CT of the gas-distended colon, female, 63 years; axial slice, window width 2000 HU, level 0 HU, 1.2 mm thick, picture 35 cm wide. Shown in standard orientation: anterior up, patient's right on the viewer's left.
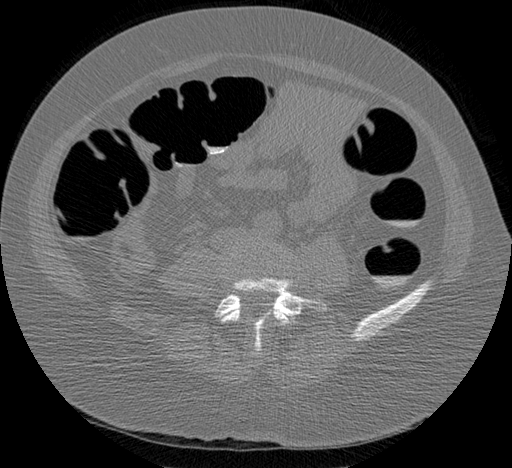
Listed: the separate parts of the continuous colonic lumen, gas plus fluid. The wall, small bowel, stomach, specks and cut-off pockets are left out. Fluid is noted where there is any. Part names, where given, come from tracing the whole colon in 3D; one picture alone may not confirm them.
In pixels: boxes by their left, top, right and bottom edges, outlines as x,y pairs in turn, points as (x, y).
Position: supine, as the fluid layers on the back side.
Height: at the iliac crests. The open lumen of the colon shows in 5 places.
1. Colonic loop, on the patient's right: outline (98,130,106,131,124,147,127,144,115,130,127,136,145,167,148,185,141,199,132,204,127,180,120,177,117,186,128,207,126,213,121,215,116,209,112,214,117,221,114,227,83,241,71,240,59,220,67,226,68,220,54,203,56,187,63,163,76,143,83,142,96,159,106,159,89,137); 4.3 cm wide; a little fluid, untagged (80 HU), up to 5 mm deep, fluid at (l=68, t=235, r=91, b=241).
2. Colonic loop, on the patient's right: outline (224,77,253,78,262,84,265,103,260,114,236,134,224,151,211,153,204,138,200,145,206,154,201,162,178,161,173,151,169,155,171,167,157,167,153,156,161,146,131,127,131,115,153,96,159,98,159,91,169,88,175,91,176,105,182,110,184,96,180,88,191,81,202,82,212,102,217,94,211,85); 3.2 cm wide; a little fluid, tagged bright, near 560 HU, up to 7 mm deep, fluid at (l=208, t=145, r=227, b=154).
3. Colonic loop, on the patient's left: (l=344, t=108, r=416, b=174); 3.2 cm wide.
4. Colonic loop, on the patient's left: (l=365, t=239, r=419, b=287); 2.3 cm wide; 20% of it is fluid, tagged bright, near 300 HU, up to 10 mm deep, fluid at (l=372, t=274, r=409, b=287).
5. Colonic loop, on the patient's left: (l=371, t=178, r=424, b=226); 3.0 cm wide; about 10% fluid, tagged bright, near 290 HU, up to 6 mm deep, fluid at (l=383, t=218, r=418, b=226).